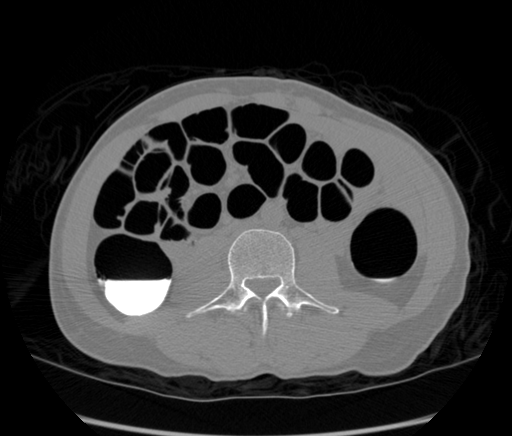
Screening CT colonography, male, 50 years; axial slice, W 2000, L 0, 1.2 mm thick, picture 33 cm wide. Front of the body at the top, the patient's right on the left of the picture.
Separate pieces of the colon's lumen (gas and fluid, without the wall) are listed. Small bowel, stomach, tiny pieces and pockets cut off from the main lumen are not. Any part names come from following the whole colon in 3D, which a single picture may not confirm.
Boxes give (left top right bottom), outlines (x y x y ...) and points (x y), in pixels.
Position: supine (lying on the back), as the fluid layers on the back side.
The slice lies about 4 cm above the top of the iliac crests. Colon lumen: 2 pieces.
1. Ascending colon, on the patient's right: (95 235 171 315); 4.4 cm wide; about 45% fluid, tagged (1360 HU), up to 27 mm deep, fluid at (99 274 169 315).
2. Descending colon, on the patient's left: (351 209 416 282); 4.2 cm wide; fluid fills about 5%, tagged (360 HU), up to 5 mm deep, fluid at (370 276 396 282).